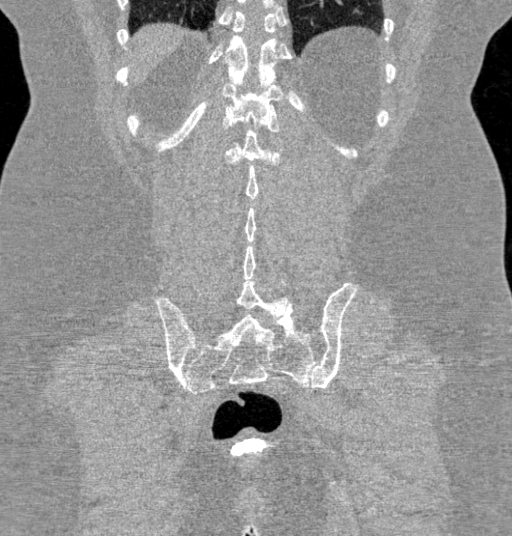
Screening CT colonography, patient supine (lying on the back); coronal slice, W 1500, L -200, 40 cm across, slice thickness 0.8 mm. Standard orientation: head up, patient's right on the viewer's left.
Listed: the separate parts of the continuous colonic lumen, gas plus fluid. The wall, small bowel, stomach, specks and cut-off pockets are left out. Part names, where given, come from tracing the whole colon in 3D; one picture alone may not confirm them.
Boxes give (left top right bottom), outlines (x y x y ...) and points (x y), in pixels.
2 separate pieces of colon lumen.
1. Colonic loop, near the midline: (213 393 281 438); 2.5 cm wide; no fluid.
2. Rectum, near the midline: (231 438 266 454); 1.1 cm wide; filled with fluid, tagged (2440 HU).